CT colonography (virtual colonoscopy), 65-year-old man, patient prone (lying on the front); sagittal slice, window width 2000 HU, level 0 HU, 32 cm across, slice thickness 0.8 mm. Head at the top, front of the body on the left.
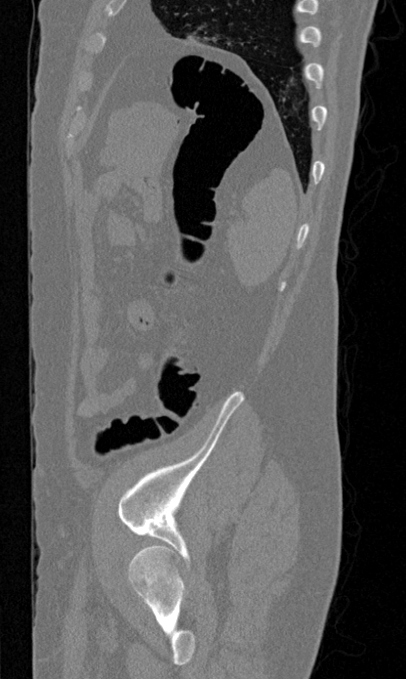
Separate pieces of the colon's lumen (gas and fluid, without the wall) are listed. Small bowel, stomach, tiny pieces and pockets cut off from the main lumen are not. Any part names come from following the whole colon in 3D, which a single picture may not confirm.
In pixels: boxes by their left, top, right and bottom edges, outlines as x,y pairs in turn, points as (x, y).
The plane lies 10 cm left of the midline. The open lumen of the colon shows in 5 places.
Junction of the sigmoid and descending colon at outline (135,416,141,420,151,419,158,429,159,435,152,438,146,436,132,443,126,442,118,448,110,448,103,453,96,450,98,435,109,429,114,420,118,419,123,424,126,424,130,418): 1.7 cm wide, gas only. Junction of the sigmoid and descending colon at (l=157, t=416, r=177, b=432): 0.9 cm wide, filled with gas. Descending colon near the sigmoid colon at outline (171,360,170,363,179,368,176,372,178,375,197,374,199,376,192,385,187,387,189,391,193,391,195,394,185,414,181,416,167,408,160,397,159,383,162,379,163,371): 2.2 cm wide, no fluid. Descending colon running into the splenic flexure at outline (190,55,202,58,199,72,210,61,221,67,222,75,228,70,239,77,239,85,246,85,260,102,263,115,260,128,231,160,218,184,208,187,214,192,211,200,215,213,213,219,199,222,210,226,206,239,183,233,174,208,173,172,180,147,191,126,205,117,196,111,198,100,192,108,181,107,171,89,176,63): 4.5 cm wide, no fluid. Descending colon at (l=183, t=239, r=202, b=260): 1.4 cm wide, filled with gas.